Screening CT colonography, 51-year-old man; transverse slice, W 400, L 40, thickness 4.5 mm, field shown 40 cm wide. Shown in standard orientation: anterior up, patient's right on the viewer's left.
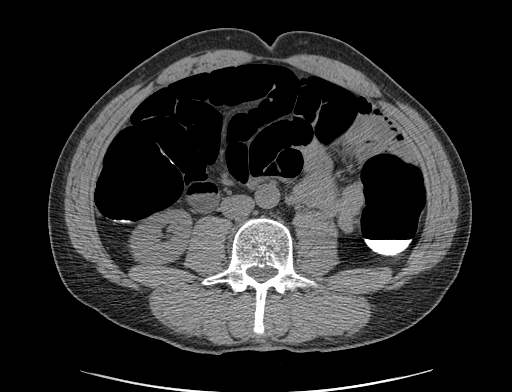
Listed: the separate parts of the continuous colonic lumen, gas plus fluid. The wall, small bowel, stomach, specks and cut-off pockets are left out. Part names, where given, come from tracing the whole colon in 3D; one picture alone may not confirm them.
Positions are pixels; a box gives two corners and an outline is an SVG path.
The fluid lies against the back wall of the bowel, so the patient is supine (lying on the back).
Height: about 3 cm above the top of the iliac crests. Colon lumen: 2 pieces.
1. Ascending colon, on the patient's right: x1=95 y1=128 x2=182 y2=223; 5.4 cm wide; under 5% fluid, up to 5 mm deep, fluid at x1=113 y1=218 x2=130 y2=223.
2. Descending colon, on the patient's left: x1=362 y1=155 x2=424 y2=254; 3.9 cm wide; fluid fills about 15%, contrast-tagged, about 1130 HU, up to 14 mm deep, fluid at x1=366 y1=237 x2=410 y2=254.